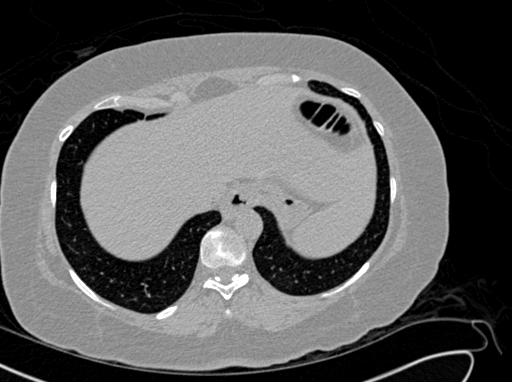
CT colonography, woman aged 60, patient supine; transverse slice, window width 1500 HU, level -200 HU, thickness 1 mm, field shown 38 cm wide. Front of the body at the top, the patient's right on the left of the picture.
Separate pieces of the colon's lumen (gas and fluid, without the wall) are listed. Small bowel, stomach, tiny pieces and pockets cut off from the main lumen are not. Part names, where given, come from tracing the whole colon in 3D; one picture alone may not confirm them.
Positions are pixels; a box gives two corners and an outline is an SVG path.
The slice lies about 17 cm above the iliac crests. Colon lumen: 3 pieces.
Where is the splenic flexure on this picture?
On the patient's left, x1=301 y1=101 x2=319 y2=118, 1.0 cm wide, gas only; on the patient's left, x1=312 y1=105 x2=334 y2=125, 0.9 cm wide, no fluid; on the patient's left, x1=333 y1=117 x2=348 y2=133, 0.6 cm wide, no fluid.